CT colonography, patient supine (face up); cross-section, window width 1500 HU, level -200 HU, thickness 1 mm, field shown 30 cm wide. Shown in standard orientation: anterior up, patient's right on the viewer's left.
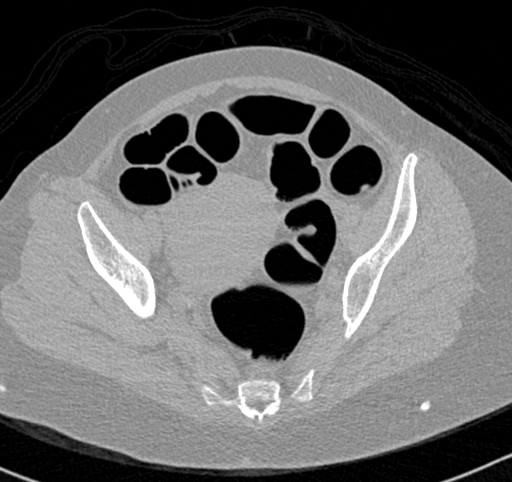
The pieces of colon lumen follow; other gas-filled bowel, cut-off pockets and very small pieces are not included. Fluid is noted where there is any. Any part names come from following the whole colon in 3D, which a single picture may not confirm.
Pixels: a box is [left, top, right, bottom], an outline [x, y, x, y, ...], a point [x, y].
Height: about 9 cm below the iliac crests. Colon lumen: 8 pieces.
1. Sigmoid colon, near the midline: [196, 112, 238, 161]; 2.1 cm wide.
2. Upper rectum or lowest sigmoid colon, near the midline: [212, 286, 303, 368]; 3.7 cm wide; a trace of fluid.
3. Sigmoid colon, near the midline: [231, 96, 314, 134]; 2.2 cm wide.
4. Sigmoid colon, near the midline: outline [285, 244, 291, 246, 303, 259, 320, 268, 319, 278, 311, 281, 309, 287, 300, 289, 288, 287, 287, 284, 292, 283, 292, 281, 278, 281, 268, 273, 265, 266, 267, 254, 272, 249]; 2.1 cm wide; a trace of fluid.
5. Sigmoid colon, near the midline: [271, 142, 319, 200]; 2.4 cm wide.
6. Sigmoid colon, on the patient's left: outline [314, 200, 319, 200, 328, 207, 334, 222, 333, 245, 323, 264, 298, 240, 302, 236, 313, 236, 317, 231, 315, 225, 309, 222, 305, 225, 289, 226, 285, 220, 290, 211]; 1.4 cm wide.
7. Sigmoid colon, on the patient's left: [309, 110, 349, 157]; 2.0 cm wide.
8. Sigmoid colon, on the patient's left: [331, 146, 380, 194]; 2.1 cm wide.